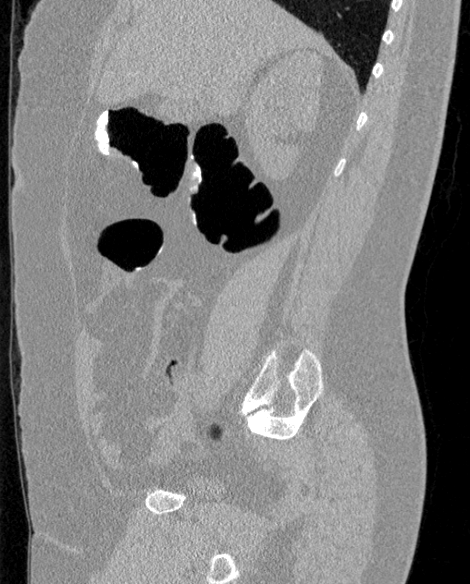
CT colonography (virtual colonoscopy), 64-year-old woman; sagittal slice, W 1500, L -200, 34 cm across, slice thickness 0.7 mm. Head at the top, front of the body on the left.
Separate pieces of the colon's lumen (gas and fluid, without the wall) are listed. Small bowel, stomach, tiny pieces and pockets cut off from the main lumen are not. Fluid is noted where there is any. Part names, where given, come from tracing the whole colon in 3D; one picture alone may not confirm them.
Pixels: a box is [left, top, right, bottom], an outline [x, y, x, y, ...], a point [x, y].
The fluid lies against the front wall of the bowel, so the patient is prone.
The plane lies 5 cm right of the midline. Colon lumen: 3 pieces.
1. Transverse colon: outline [127, 108, 136, 109, 157, 123, 178, 123, 186, 127, 182, 173, 174, 189, 164, 196, 154, 194, 153, 186, 143, 181, 144, 173, 133, 165, 137, 160, 123, 154, 116, 146, 98, 145, 95, 132, 102, 113]; 3.7 cm wide; about 10% fluid, tagged (1200 HU), up to 12 mm deep, fluid at [95, 111, 110, 147].
2. Transverse colon: [98, 219, 162, 270]; 3.5 cm wide.
3. Transverse colon near the hepatic flexure: outline [210, 124, 219, 124, 226, 133, 222, 137, 233, 139, 237, 156, 230, 165, 239, 162, 252, 174, 247, 189, 262, 183, 270, 195, 271, 204, 259, 211, 253, 222, 259, 223, 274, 210, 278, 214, 277, 227, 268, 239, 239, 251, 225, 249, 225, 233, 217, 243, 208, 240, 198, 227, 192, 207, 193, 196, 199, 192, 190, 187, 203, 181, 192, 177, 199, 164, 192, 157, 196, 156, 194, 143, 201, 127]; 4.2 cm wide; a little fluid, tagged (790 HU), up to 8 mm deep, fluid at [192, 165, 202, 179] and [190, 185, 199, 191].